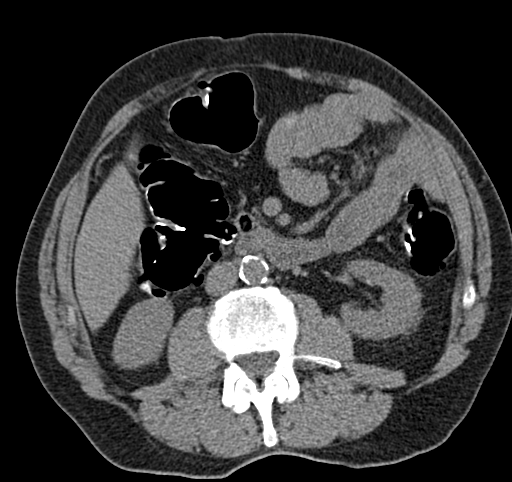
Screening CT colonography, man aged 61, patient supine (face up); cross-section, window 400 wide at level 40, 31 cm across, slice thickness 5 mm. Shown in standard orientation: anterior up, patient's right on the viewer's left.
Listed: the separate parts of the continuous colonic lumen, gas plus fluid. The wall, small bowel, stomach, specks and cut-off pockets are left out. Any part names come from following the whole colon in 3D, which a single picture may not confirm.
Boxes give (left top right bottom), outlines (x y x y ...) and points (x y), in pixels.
Height: about 4 cm above the iliac crests. Colon lumen: 3 pieces.
Hepatic flexure, on the patient's right, at outline (168 162 184 166 200 181 216 184 220 193 207 203 223 201 227 207 225 216 212 220 217 225 225 224 221 235 199 233 205 240 216 241 216 249 207 251 195 265 189 281 176 288 160 285 146 275 142 250 146 231 152 233 161 252 170 239 157 226 174 233 185 230 171 217 157 214 149 197 150 191 181 178 166 176 145 184 142 179 152 164): 2.6 cm wide, gas, with bright residue at its wall. Transverse colon, near the midline, at outline (231 74 243 75 251 88 251 112 256 123 250 142 237 150 229 150 215 142 191 139 178 132 171 120 175 106 197 98 208 112 210 100 215 95 215 80): 2.9 cm wide, gas only. Descending colon, on the patient's left, at (407 214 452 256): 2.1 cm wide, gas-filled; some tagged residue lies along the wall.